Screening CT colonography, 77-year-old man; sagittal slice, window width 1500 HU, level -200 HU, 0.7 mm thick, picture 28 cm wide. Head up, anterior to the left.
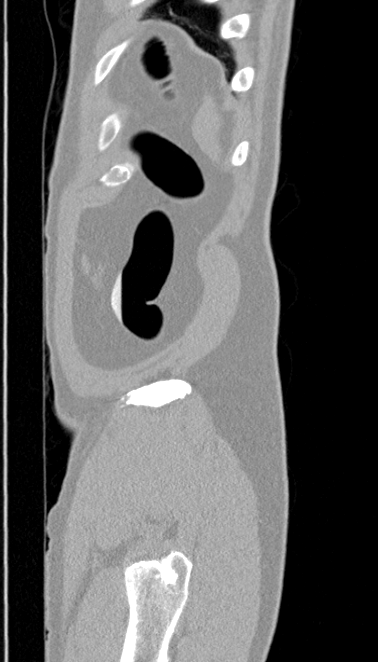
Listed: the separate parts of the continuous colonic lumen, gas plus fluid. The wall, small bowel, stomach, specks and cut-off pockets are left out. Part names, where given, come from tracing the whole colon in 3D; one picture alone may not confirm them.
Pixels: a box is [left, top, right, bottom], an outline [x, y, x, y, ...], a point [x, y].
Position: prone, as the fluid layers on the front side.
The plane lies 14 cm left of the midline. 3 separate pieces of colon lumen.
| Part | Place | Width | Content |
| --- | --- | --- | --- |
| colon | outline [155, 211, 163, 213, 170, 224, 172, 255, 157, 294, 144, 302, 158, 307, 160, 327, 155, 335, 144, 338, 118, 318, 111, 298, 117, 278, 123, 274, 131, 256, 138, 225] | 3.0 cm | fluid fills about 5%, tagged (380 HU), up to 9 mm deep, fluid at [111, 276, 122, 318] |
| colon | outline [146, 133, 167, 140, 191, 158, 202, 179, 202, 188, 197, 194, 172, 195, 146, 175, 142, 167, 142, 155, 133, 147, 133, 140] | 3.1 cm | gas-filled, no fluid |
| colon | [143, 40, 168, 78] | 1.6 cm | no fluid |